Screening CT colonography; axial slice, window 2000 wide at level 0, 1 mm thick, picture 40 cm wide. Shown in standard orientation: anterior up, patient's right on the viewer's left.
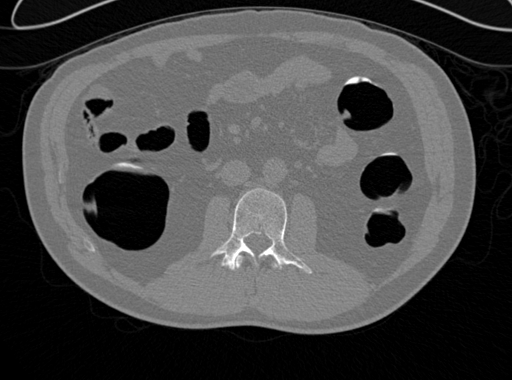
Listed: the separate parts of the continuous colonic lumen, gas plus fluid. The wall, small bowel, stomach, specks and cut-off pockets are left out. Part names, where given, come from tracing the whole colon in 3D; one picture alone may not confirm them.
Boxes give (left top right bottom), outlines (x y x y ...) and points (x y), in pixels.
The fluid lies against the anterior wall of the bowel, so the patient is prone (face down).
Level: about 8 cm above the top of the iliac crests. Colon lumen: 4 pieces.
1. Upper cecum or lowest ascending colon, on the patient's right: (83 171 168 249); 5.3 cm wide; gas-filled, no fluid.
2. Transverse colon, on the patient's left: (338 77 392 129); 3.1 cm wide; fluid fills about 5%, contrast-tagged, about 840 HU, up to 7 mm deep, fluid at (345 77 371 85).
3. Transverse colon, on the patient's left: (360 156 411 198); 2.8 cm wide; gas-filled; some tagged residue lies along the wall.
4. Descending colon, on the patient's left: (365 212 404 246); 2.1 cm wide; filled with gas.